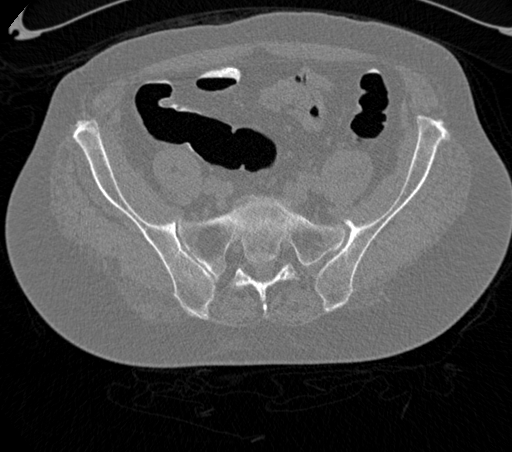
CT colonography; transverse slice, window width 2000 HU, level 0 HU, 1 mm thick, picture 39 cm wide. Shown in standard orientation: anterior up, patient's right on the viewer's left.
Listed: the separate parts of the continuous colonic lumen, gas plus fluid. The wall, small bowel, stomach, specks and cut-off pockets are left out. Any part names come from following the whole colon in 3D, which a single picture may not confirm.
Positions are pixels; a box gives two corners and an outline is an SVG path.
Position: prone, as the fluid layers on the anterior side.
The slice lies about 5 cm below the iliac crests. The open lumen of the colon shows in 3 places.
1. Colon, on the patient's right: outline M149 80L169 82L171 90L168 96L157 100L159 107L170 109L177 104L193 109L197 115L228 125L232 134L243 128L257 132L274 145L273 160L256 170L245 168L244 163L229 168L206 160L189 141L176 143L156 138L149 132L136 104L138 91Z; 3.0 cm wide; a little fluid, tagged (340 HU), up to 8 mm deep, fluid at x1=171 y1=104 x2=196 y2=113.
2. Colon, on the patient's right: x1=197 y1=68 x2=237 y2=90; 1.5 cm wide; fluid fills about 50%, tagged (800 HU), up to 10 mm deep, fluid at x1=200 y1=68 x2=237 y2=80.
3. Colon, on the patient's left: outline M372 69L378 71L377 74L380 76L386 91L387 103L380 112L385 116L384 120L380 122L382 125L380 131L375 136L364 137L358 135L351 127V124L355 116L363 111L359 100L368 91L361 87V80Z; 1.9 cm wide; under 5% fluid, tagged bright, near 660 HU, up to 4 mm deep, fluid at x1=369 y1=69 x2=378 y2=73.